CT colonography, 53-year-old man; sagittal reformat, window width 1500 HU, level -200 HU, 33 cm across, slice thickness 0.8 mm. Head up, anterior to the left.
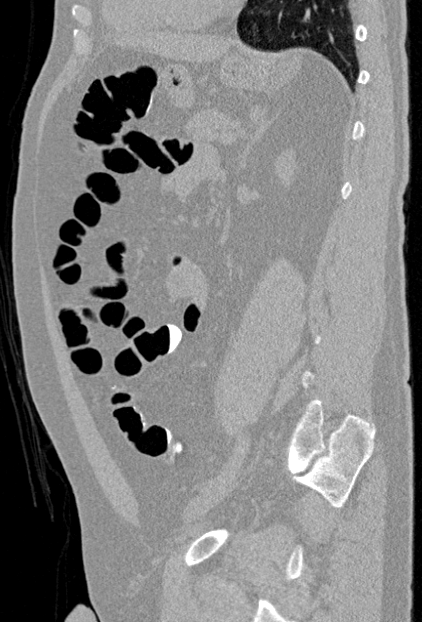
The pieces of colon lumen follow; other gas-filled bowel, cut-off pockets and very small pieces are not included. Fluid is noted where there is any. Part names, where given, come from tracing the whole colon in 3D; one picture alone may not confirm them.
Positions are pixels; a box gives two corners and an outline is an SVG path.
The fluid lies against the posterior wall of the bowel, so the patient is supine (face up).
The plane lies 5 cm left of the midline. The open lumen of the colon shows in 5 places.
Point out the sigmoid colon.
x1=112 y1=393 x2=129 y2=403, 0.7 cm wide; outline M127 407H131L138 414L142 433L154 425L170 431L171 444H167L163 452L156 455L142 452L129 439V432L121 428L118 418L114 415L115 410Z, 2.1 cm wide, 5% of it is fluid, tagged (750 HU), up to 5 mm deep, fluid at x1=166 y1=431 x2=171 y2=444; x1=115 y1=348 x2=140 y2=375, 1.7 cm wide; outline M163 326L178 327L181 332V337L171 353L158 354L149 361L140 353L134 339L145 332L153 334Z, 1.9 cm wide, about 25% fluid, tagged bright, near 1080 HU, up to 13 mm deep, fluid at x1=166 y1=326 x2=181 y2=353.
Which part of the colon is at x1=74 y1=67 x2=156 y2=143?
Transverse colon near the splenic flexure, 2.7 cm wide, gas-filled; some tagged residue lies along the wall.